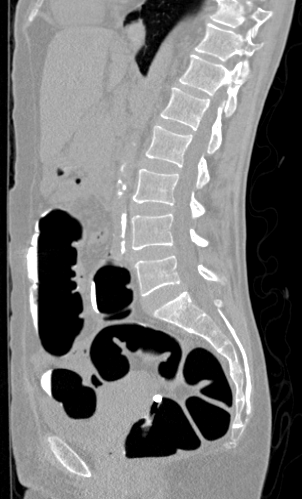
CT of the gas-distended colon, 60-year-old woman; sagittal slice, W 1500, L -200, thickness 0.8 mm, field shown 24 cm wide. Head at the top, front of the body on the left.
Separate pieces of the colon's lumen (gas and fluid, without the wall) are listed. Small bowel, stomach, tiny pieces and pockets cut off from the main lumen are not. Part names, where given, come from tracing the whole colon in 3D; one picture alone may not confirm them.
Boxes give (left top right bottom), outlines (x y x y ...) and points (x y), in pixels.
Position: prone, as the fluid layers on the front side.
The plane lies in the midline. 7 separate pieces of colon lumen.
| Part | Place | Width | Content |
| --- | --- | --- | --- |
| transverse colon | (27 210 83 355) | 3.6 cm | 15% of it is fluid, tagged (870 HU), up to 11 mm deep, fluid at (27 224 40 326) |
| sigmoid colon | (41 369 95 418) | 2.5 cm | about 15% fluid, tagged (940 HU), up to 9 mm deep, fluid at (41 370 52 396) |
| sigmoid colon | outline (115 325 138 325 173 338 180 348 180 359 174 375 167 378 159 372 159 365 170 357 170 350 161 353 142 347 131 350 125 340 113 336 111 340 121 349 120 354 127 360 128 370 113 380 103 378 91 359 91 345 100 331) | 2.3 cm | filled with gas |
| sigmoid colon | (91 265 132 319) | 2.8 cm | about 10% fluid, tagged bright, near 1680 HU, up to 7 mm deep, fluid at (91 282 99 313) |
| rectum | outline (154 397 169 399 179 406 199 440 196 448 176 448 174 453 168 455 126 455 126 440 133 425 143 419 139 426 143 431 141 434 145 436 145 431 153 424 155 413 150 412) | 3.0 cm | under 5% fluid, contrast-tagged, about 3060 HU, up to 7 mm deep, fluid at (154 397 162 401) |
| sigmoid colon near the rectum | outline (195 348 203 348 210 352 220 365 231 393 230 406 205 395 201 391 201 389 213 382 212 379 203 378 192 384 186 381 183 372 185 362 187 356) | 2.3 cm | gas only |
| rectum near the sigmoid colon | outline (191 397 196 397 229 414 228 426 220 437 212 440 208 440 204 437 186 406 186 401) | 2.4 cm | filled with gas |